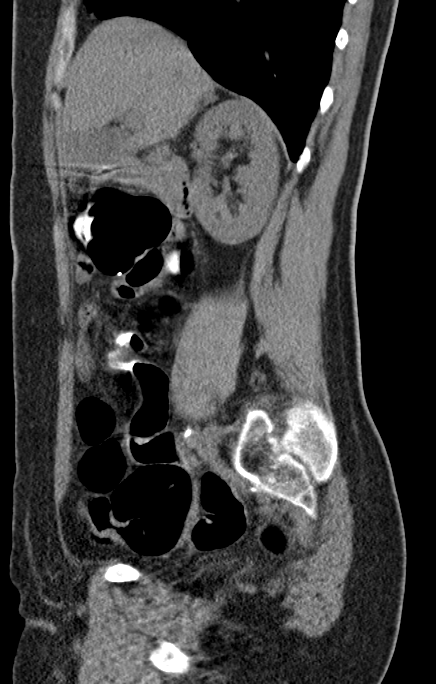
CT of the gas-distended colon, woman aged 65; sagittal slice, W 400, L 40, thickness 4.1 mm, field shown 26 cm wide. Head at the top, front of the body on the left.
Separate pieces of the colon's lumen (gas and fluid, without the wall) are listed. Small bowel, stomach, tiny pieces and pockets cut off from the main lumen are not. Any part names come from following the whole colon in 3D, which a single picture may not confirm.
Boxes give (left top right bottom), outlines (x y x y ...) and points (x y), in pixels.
The fluid lies against the anterior wall of the bowel, so the patient is prone (face down).
The plane lies 5 cm right of the midline. Colon lumen: one piece.
1. Transverse colon near the hepatic flexure: outline (128 197 154 199 160 203 167 210 169 227 160 241 129 254 127 268 105 271 89 252 97 238 97 229 90 228 88 234 93 238 85 245 85 233 78 227 87 218 96 219 98 214 92 212 96 205); 3.2 cm wide; about 5% fluid, contrast-tagged, about 210 HU, up to 9 mm deep, fluid at (78 218 93 245).